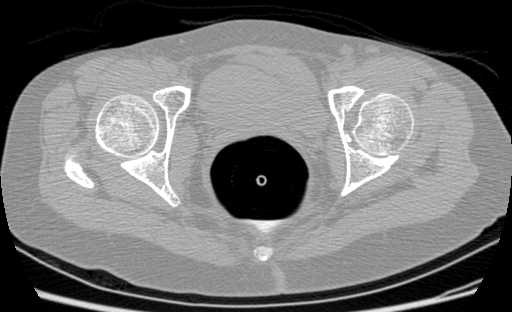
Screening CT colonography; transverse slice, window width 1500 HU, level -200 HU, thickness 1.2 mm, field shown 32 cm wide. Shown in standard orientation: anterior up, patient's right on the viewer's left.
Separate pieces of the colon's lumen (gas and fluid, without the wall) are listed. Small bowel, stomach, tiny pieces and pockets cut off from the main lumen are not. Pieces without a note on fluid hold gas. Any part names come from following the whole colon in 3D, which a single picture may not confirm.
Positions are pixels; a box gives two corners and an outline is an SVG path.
Patient supine (lying on the back): fluid settles along the posterior wall.
Level: about 13 cm below the iliac crests. The open lumen of the colon shows in one place.
1. Rectum near the sigmoid colon, near the midline: x1=211 y1=136 x2=307 y2=231; 5.4 cm wide; fluid fills about 5%, contrast-tagged, about 360 HU, up to 10 mm deep, fluid at x1=236 y1=216 x2=287 y2=231.